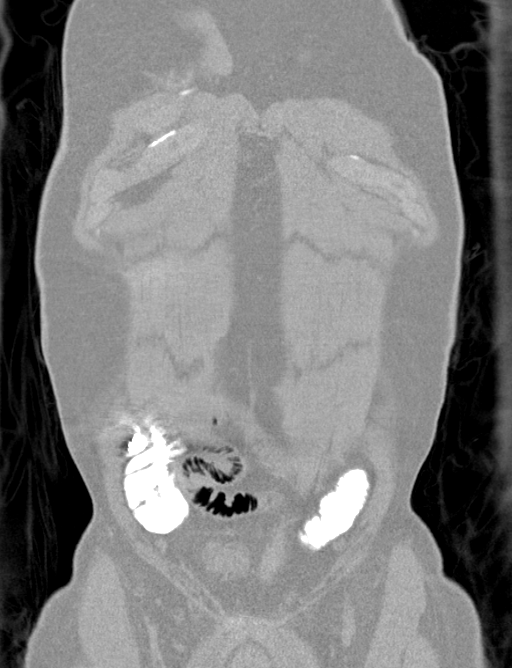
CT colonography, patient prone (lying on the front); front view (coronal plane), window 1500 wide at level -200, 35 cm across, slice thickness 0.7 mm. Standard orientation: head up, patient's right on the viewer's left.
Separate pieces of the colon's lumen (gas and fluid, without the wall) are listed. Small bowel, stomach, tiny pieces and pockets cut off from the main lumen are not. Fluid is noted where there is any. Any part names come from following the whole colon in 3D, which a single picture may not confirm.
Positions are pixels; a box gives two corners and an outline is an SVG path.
2 separate pieces of colon lumen.
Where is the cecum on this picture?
On the patient's right, outline M132 424L147 439L143 452L154 445L152 427L161 433L167 446L180 452L169 457L166 469L174 475L173 483L187 504V513L167 533L153 532L144 526L128 504L124 474L134 456L128 455L129 445L137 432Z, 3.5 cm wide, filled with fluid, tagged (1240 HU).
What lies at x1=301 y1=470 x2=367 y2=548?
Sigmoid colon, 2.5 cm wide, filled with fluid, tagged (1200 HU).